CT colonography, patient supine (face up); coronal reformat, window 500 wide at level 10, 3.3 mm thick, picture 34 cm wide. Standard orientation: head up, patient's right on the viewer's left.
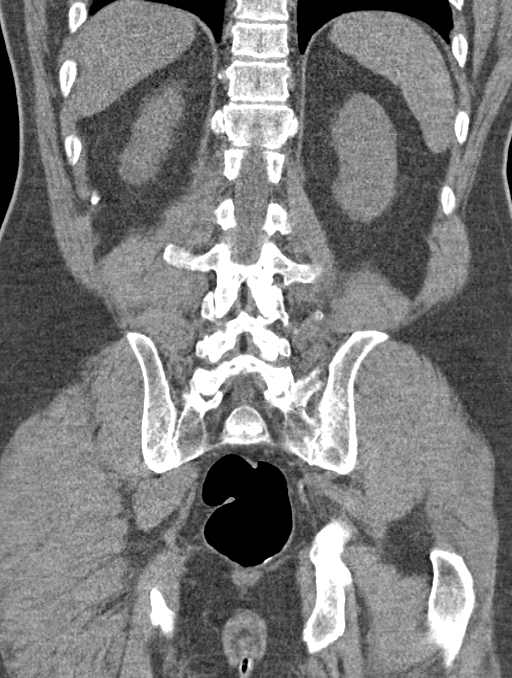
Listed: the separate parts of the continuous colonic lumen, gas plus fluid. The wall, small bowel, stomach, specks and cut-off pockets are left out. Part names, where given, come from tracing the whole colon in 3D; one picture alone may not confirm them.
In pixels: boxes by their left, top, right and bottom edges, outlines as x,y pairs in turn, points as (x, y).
One piece of colon lumen.
Rectum, near the midline, at (l=204, t=456, r=290, b=564): 4.2 cm wide, filled with gas.